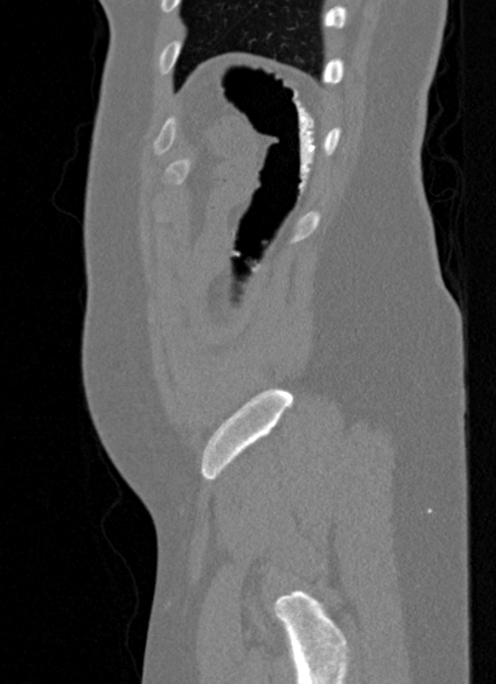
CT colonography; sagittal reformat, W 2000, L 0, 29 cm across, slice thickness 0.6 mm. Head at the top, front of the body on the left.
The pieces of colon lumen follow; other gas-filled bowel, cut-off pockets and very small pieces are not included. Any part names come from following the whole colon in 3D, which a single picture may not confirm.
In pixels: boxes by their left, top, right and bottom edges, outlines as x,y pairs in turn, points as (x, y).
The fluid lies against the posterior wall of the bowel, so the patient is supine.
The plane lies 12 cm left of the midline. Colon lumen: one piece.
Descending colon running into the left colic (splenic) flexure at outline (236,67,261,70,271,74,275,81,279,79,286,89,297,91,297,100,312,120,309,130,314,146,303,189,296,193,291,209,272,237,260,240,260,256,249,256,243,261,248,271,239,276,233,258,242,254,235,247,241,220,262,185,260,172,270,146,280,139,257,130,246,113,225,95,225,75): 2.9 cm wide, 10% of it is fluid, tagged (650 HU), fluid at (l=292, t=90, r=314, b=192).